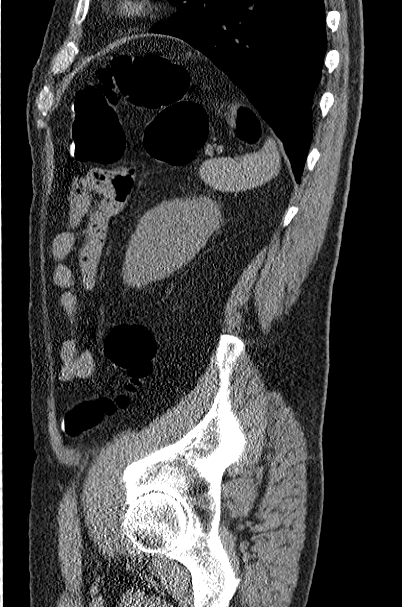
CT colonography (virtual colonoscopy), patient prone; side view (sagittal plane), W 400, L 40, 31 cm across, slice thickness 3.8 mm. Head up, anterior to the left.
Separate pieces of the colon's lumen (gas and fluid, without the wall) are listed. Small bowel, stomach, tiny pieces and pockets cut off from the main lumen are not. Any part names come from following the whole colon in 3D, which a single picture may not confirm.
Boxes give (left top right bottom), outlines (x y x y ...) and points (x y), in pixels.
The plane lies 8 cm left of the midline. The open lumen of the colon shows in 8 places.
Sigmoid colon at outline (84 405 92 406 97 410 99 415 89 426 74 432 70 432 65 427 63 427 63 422 66 421 67 414 76 408): 1.7 cm wide, almost all gas. Splenic flexure running into the transverse colon at (70 88 124 161): 3.6 cm wide, under 5% fluid, contrast-tagged, about 480 HU, up to 5 mm deep, fluid at (71 139 77 153). Splenic flexure at (100 71 111 86): 0.6 cm wide, filled with gas. Sigmoid colon at (101 400 112 411): 0.7 cm wide, gas only. Junction of the sigmoid and descending colon at (105 326 154 365): 2.7 cm wide, no fluid. Splenic flexure at (112 56 188 106): 2.9 cm wide, no fluid. Junction of the sigmoid and descending colon at (130 365 149 377): 0.7 cm wide, gas only. Descending colon at (144 103 206 164): 3.3 cm wide, gas-filled, no fluid.